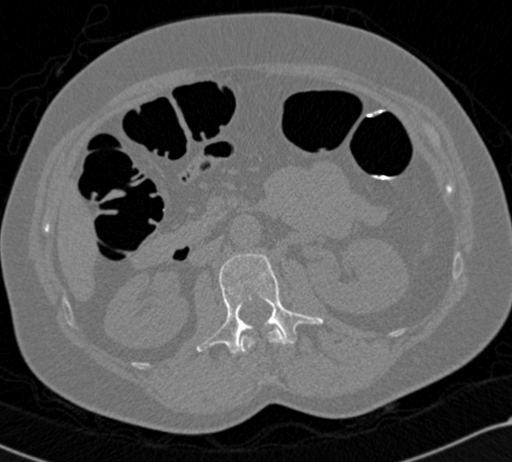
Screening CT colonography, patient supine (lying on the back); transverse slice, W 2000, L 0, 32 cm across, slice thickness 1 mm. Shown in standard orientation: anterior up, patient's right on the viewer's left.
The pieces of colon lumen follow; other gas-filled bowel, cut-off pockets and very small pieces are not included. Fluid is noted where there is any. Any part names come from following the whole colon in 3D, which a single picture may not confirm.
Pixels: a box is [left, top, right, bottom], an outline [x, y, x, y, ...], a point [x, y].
The slice lies about 8 cm above the iliac crests. 5 separate pieces of colon lumen.
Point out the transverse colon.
On the patient's right, outline [158, 98, 167, 99, 186, 140, 185, 151, 177, 158, 170, 158, 168, 150, 165, 150, 163, 155, 158, 154, 159, 150, 156, 147, 150, 150, 143, 143, 131, 138, 123, 127, 123, 120, 128, 112, 133, 110, 138, 115, 142, 105], 2.6 cm wide; on the patient's right, [173, 82, 234, 140], 2.8 cm wide; on the patient's left, [282, 91, 361, 151], 3.6 cm wide.
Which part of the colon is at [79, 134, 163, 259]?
Hepatic flexure, 2.6 cm wide.
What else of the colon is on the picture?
Descending colon running into the left colic (splenic) flexure, on the patient's left, [350, 112, 411, 179], 3.5 cm wide, under 5% fluid, tagged (800 HU), up to 4 mm deep, fluid at [372, 174, 392, 179].